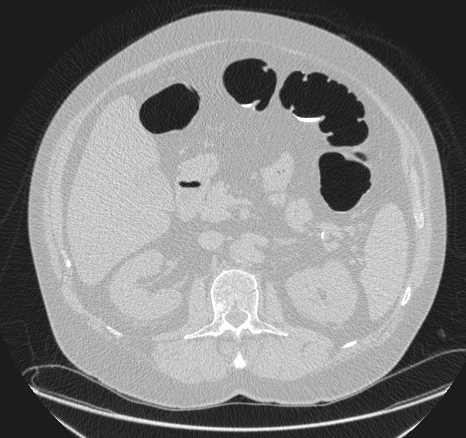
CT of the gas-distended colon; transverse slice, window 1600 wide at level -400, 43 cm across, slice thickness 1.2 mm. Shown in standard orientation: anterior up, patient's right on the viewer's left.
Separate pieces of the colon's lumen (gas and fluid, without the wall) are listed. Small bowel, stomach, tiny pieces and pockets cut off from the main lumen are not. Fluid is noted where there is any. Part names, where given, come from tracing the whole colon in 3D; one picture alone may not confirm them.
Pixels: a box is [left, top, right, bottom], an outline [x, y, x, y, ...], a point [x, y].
The fluid lies against the posterior wall of the bowel, so the patient is supine (face up).
The slice lies about 8 cm above the top of the iliac crests. 4 separate pieces of colon lumen.
Transverse colon, on the patient's right, at [140, 84, 198, 133]: 3.7 cm wide. Transverse colon, near the midline, at [223, 59, 275, 109]: 3.7 cm wide, gas-filled; some tagged residue lies along the wall. Splenic flexure running into the transverse colon, on the patient's left, at outline [294, 72, 303, 74, 303, 82, 308, 80, 308, 75, 322, 74, 327, 77, 327, 83, 335, 81, 344, 86, 348, 94, 352, 93, 363, 108, 362, 116, 356, 120, 366, 125, 364, 139, 357, 144, 334, 145, 328, 140, 334, 133, 322, 131, 319, 125, 326, 117, 324, 114, 315, 121, 302, 121, 293, 112, 295, 107, 292, 103, 285, 107, 280, 92]: 3.4 cm wide, a little fluid, contrast-tagged, about 1230 HU, up to 6 mm deep, fluid at [298, 116, 318, 121]. Descending colon running into the splenic flexure, on the patient's left, at [319, 153, 370, 210]: 4.0 cm wide.